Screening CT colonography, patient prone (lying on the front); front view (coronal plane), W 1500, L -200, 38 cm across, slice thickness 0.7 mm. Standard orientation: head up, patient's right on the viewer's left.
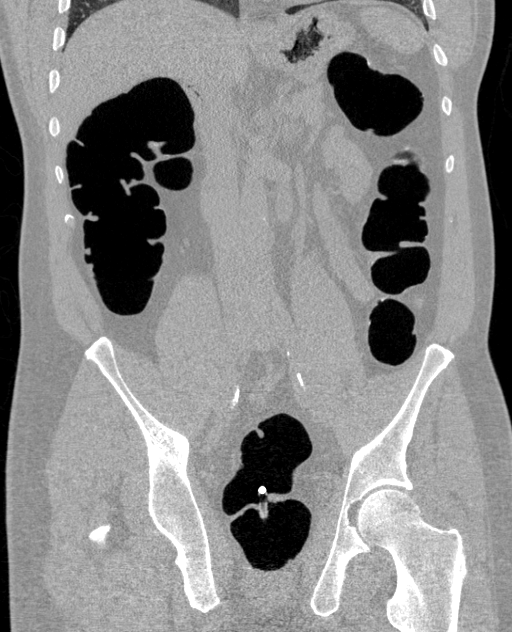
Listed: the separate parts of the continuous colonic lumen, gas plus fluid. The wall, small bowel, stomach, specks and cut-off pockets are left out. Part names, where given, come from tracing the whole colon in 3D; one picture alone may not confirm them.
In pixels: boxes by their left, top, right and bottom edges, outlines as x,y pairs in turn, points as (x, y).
7 separate pieces of colon lumen.
1. Hepatic flexure running into the ascending colon, on the patient's right: outline (156,78,175,82,184,93,193,114,193,142,167,153,161,149,165,140,149,139,146,147,154,155,149,160,129,152,142,177,118,181,127,196,141,184,155,191,158,203,152,208,162,211,165,229,145,240,163,250,157,271,147,279,152,284,144,306,121,314,103,300,94,264,85,258,92,253,85,247,84,224,99,216,84,214,74,203,72,191,82,184,70,185,67,150,71,142,85,146,78,131,101,103); 4.5 cm wide; filled with gas.
2. Transverse colon near the hepatic flexure, on the patient's right: (l=154, t=158, r=191, b=189); 2.2 cm wide; gas only.
3. Rectum near the sigmoid colon, near the midline: outline (281,414,299,422,311,446,307,457,291,470,290,489,282,493,268,492,261,484,256,494,264,496,263,499,248,502,235,512,226,512,225,488,244,467,244,438,251,432,263,438,265,433,260,423); 3.6 cm wide; gas, with bright residue at its wall.
4. Rectum, near the midline: (l=231, t=499, r=310, b=569); 3.4 cm wide; no fluid.
5. Descending colon running into the left colic (splenic) flexure, on the patient's left: outline (343,53,360,56,371,71,399,75,407,80,420,93,418,114,395,133,379,134,372,127,362,130,355,126,337,101,335,87,328,76,331,60); 4.3 cm wide; gas-filled, no fluid.
6. Descending colon, on the patient's left: (l=362, t=165, r=429, b=293); 3.3 cm wide; no fluid.
7. Descending colon near the sigmoid colon, on the patient's left: (l=369, t=300, r=415, b=364); 3.2 cm wide; filled with gas.